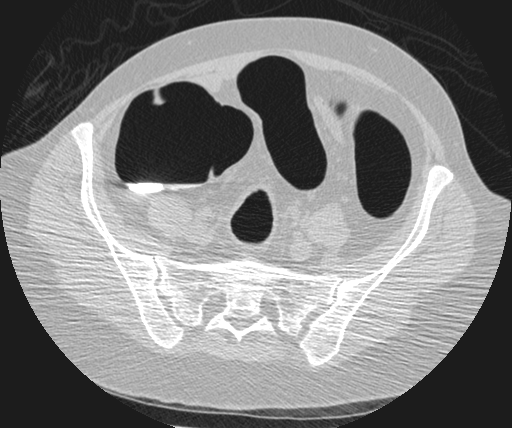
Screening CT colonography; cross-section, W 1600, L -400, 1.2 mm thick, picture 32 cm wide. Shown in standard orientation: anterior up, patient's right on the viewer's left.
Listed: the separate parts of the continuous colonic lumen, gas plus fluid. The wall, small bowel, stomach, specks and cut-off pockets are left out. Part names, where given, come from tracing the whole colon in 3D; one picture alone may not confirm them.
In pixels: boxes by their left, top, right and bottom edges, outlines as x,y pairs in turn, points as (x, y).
The fluid lies against the posterior wall of the bowel, so the patient is supine (face up).
The slice lies about 5 cm below the iliac crests. Colon lumen: 4 pieces.
1. Ascending colon near the cecum, on the patient's right: (l=115, t=82, r=252, b=192); 5.3 cm wide; about 5% fluid, tagged bright, near 2570 HU, up to 8 mm deep, fluid at (l=129, t=181, r=195, b=192).
2. Rectosigmoid region, near the midline: (l=231, t=191, r=272, b=241); 2.4 cm wide; no fluid.
3. Sigmoid colon, near the midline: outline (268,56,293,62,303,74,306,106,325,155,323,178,314,187,298,188,280,173,266,143,263,120,242,100,237,83,239,74,250,63); 3.8 cm wide; no fluid.
4. Sigmoid colon near the descending colon, on the patient's left: (l=354, t=111, r=410, b=217); 3.4 cm wide; no fluid.
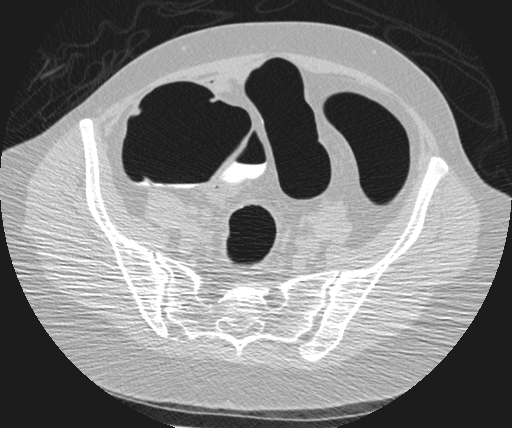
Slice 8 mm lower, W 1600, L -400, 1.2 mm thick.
5 separate pieces of colon lumen.
1. Ascending colon near the cecum, on the patient's right: (l=123, t=82, r=250, b=187); 5.8 cm wide; under 5% fluid, tagged bright, near 410 HU, up to 3 mm deep, fluid at (l=172, t=183, r=194, b=187).
2. Rectosigmoid region, near the midline: (l=227, t=205, r=275, b=263); 2.8 cm wide; filled with gas.
3. Cecum, near the midline: outline (254,132,263,149,264,162,266,164,265,168,256,177,233,181,232,163,236,162,243,153); 1.7 cm wide; fluid fills about 50%, contrast-tagged, about 490 HU, up to 13 mm deep, fluid at (l=232, t=161, r=266, b=181).
4. Sigmoid colon, near the midline: outline (275,58,297,69,303,99,313,113,316,140,328,157,328,183,310,197,293,197,281,187,264,119,245,89,250,74); 3.3 cm wide; gas-filled, no fluid.
5. Sigmoid colon near the descending colon, on the patient's left: outline (340,93,356,94,377,103,405,132,406,176,393,197,383,203,372,200,364,191,349,142,325,114,326,101); 3.5 cm wide; gas only.
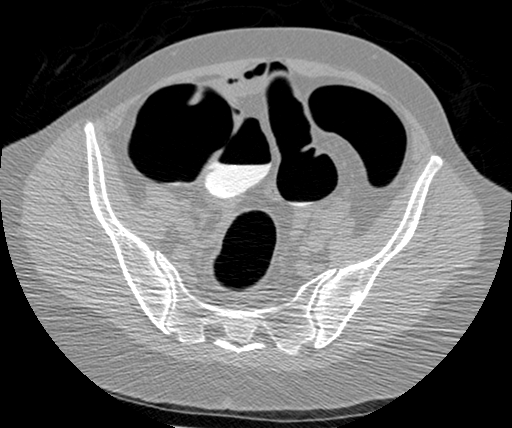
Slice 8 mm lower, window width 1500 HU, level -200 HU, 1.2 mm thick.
4 separate pieces of colon lumen.
1. Stretch from the ascending colon to the cecum, on the patient's right: (l=129, t=84, r=270, b=184); 4.9 cm wide; 10% of it is fluid, tagged (490 HU), up to 14 mm deep, fluid at (l=216, t=162, r=270, b=183).
2. Rectosigmoid region, near the midline: (l=214, t=211, r=275, b=287); 3.1 cm wide; no fluid.
3. Sigmoid colon, near the midline: outline (278,78,285,80,309,125,310,142,299,151,313,148,313,157,327,155,336,171,333,189,305,206,291,205,277,184,282,155,270,123,268,90); 3.1 cm wide; a little fluid, tagged (320 HU), up to 4 mm deep, fluid at (l=289, t=201, r=312, b=206).
4. Sigmoid colon near the descending colon, on the patient's left: outline (337,85,374,96,394,113,403,127,403,157,396,174,385,185,373,185,352,144,338,133,323,129,313,118,311,94,320,87); 3.3 cm wide; no fluid.